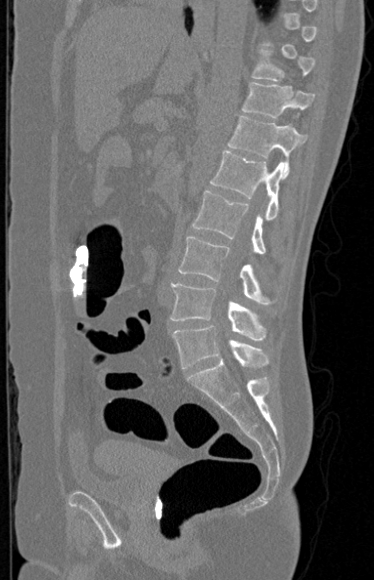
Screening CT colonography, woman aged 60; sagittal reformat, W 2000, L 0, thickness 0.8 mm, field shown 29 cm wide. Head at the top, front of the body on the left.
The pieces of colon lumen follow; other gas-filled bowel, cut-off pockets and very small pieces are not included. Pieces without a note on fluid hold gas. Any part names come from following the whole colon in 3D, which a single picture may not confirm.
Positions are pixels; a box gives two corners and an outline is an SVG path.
The fluid lies against the anterior wall of the bowel, so the patient is prone (face down).
The plane lies in the midline. Colon lumen: 5 pieces.
Transverse colon at x1=69 y1=225 x2=122 y2=316: 3.8 cm wide, about 25% fluid, tagged bright, near 2340 HU, up to 16 mm deep, fluid at x1=69 y1=245 x2=89 y2=315. Sigmoid colon at x1=104 y1=398 x2=166 y2=440: 2.6 cm wide. Rectum near the sigmoid colon at outline M200 460L251 463L259 472V484L236 501L184 518L177 527L178 536L167 537L156 516V498L174 473Z: 3.8 cm wide, 5% of it is fluid, tagged (1850 HU), up to 9 mm deep, fluid at x1=155 y1=494 x2=165 y2=520. Sigmoid colon at x1=174 y1=404 x2=217 y2=447: 2.7 cm wide. Upper rectum or lowest sigmoid colon at outline M225 433L230 434L236 441L246 448L250 452L251 457L239 458L210 454L209 450L211 447Z: 1.6 cm wide.